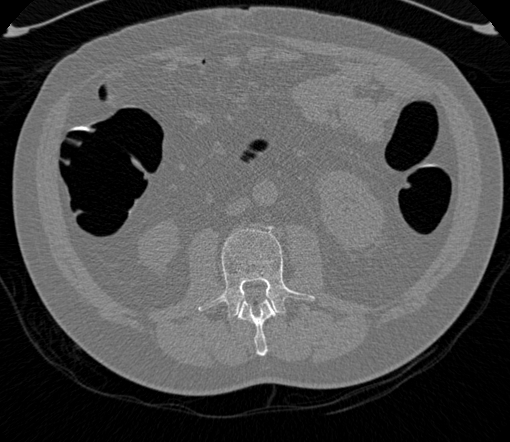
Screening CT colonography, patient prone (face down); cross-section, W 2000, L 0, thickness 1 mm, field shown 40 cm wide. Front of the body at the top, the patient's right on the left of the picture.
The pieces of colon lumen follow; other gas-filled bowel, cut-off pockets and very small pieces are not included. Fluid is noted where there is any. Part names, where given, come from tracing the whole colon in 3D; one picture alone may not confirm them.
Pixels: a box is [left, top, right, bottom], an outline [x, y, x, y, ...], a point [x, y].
The slice lies about 5 cm above the top of the iliac crests. The open lumen of the colon shows in 4 places.
1. Stretch from the ascending colon to the cecum, on the patient's right: [60, 108, 162, 235]; 5.3 cm wide; a little fluid, tagged bright, near 810 HU, up to 5 mm deep, fluid at [71, 126, 90, 132].
2. Sigmoid colon, near the midline: [251, 140, 265, 150]; 0.7 cm wide.
3. Sigmoid colon near the descending colon, on the patient's left: [385, 102, 437, 170]; 3.2 cm wide.
4. Descending colon, on the patient's left: [399, 167, 450, 233]; 3.4 cm wide; gas-filled; some tagged residue lies along the wall.